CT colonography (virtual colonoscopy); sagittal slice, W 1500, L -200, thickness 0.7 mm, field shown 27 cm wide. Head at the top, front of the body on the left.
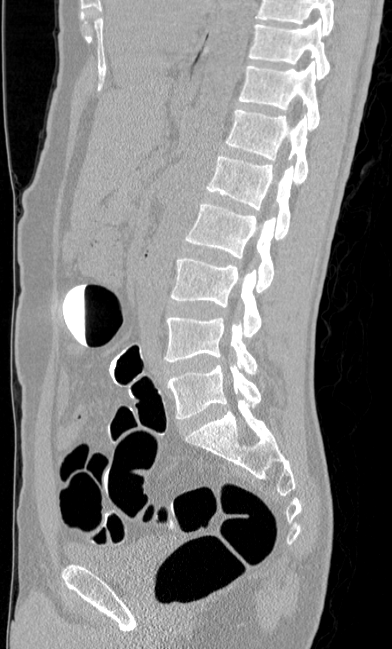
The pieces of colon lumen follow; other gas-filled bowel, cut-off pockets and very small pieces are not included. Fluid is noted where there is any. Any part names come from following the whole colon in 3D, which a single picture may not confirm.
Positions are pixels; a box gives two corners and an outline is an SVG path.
Position: prone, as the fluid layers on the anterior side.
The plane lies 1 cm left of the midline. The open lumen of the colon shows in 6 places.
1. Sigmoid colon: x1=60 y1=473 x2=101 y2=530; 2.8 cm wide.
2. Transverse colon: x1=62 y1=285 x2=122 y2=346; 3.2 cm wide; 35% of it is fluid, tagged bright, near 1030 HU, up to 18 mm deep, fluid at x1=62 y1=285 x2=87 y2=345.
3. Sigmoid colon: outline M136 432H145L152 436L156 450L149 467L129 470L130 473L142 477L140 485L142 493L146 496L145 503L131 516L114 503L109 495L108 485L117 446L125 437Z; 2.5 cm wide; gas-filled; some tagged residue lies along the wall.
4. Rectum: x1=155 y1=536 x2=244 y2=602; 3.8 cm wide.
5. Sigmoid colon: x1=174 y1=488 x2=215 y2=531; 2.5 cm wide.
6. Rectum near the sigmoid colon: x1=221 y1=485 x2=275 y2=563; 2.9 cm wide.